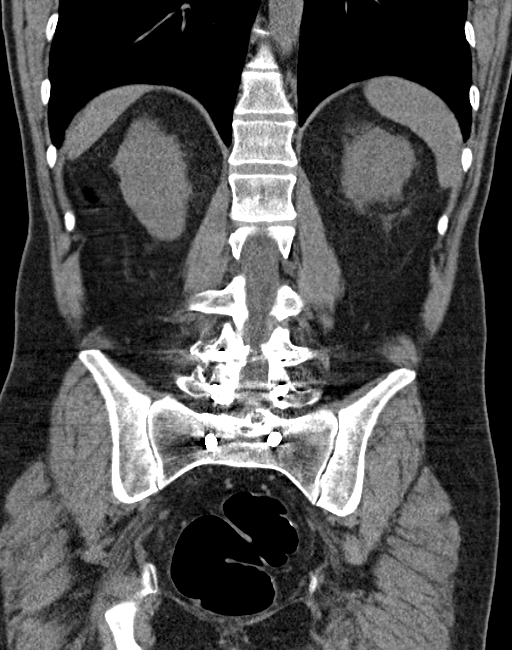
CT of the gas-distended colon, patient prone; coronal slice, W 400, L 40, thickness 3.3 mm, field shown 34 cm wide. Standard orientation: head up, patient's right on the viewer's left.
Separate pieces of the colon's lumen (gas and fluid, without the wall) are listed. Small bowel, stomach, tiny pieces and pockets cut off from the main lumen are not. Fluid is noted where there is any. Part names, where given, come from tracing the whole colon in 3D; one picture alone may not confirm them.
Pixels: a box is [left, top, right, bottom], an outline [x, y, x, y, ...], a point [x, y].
2 separate pieces of colon lumen.
Rectum at [172, 516, 272, 613]: 3.4 cm wide. Rectosigmoid region, near the midline, at outline [238, 493, 247, 493, 251, 497, 268, 499, 280, 505, 282, 509, 276, 513, 277, 517, 287, 521, 296, 537, 296, 545, 292, 551, 282, 553, 282, 563, 268, 562, 255, 547, 250, 533, 237, 525, 226, 513, 224, 505]: 2.5 cm wide.